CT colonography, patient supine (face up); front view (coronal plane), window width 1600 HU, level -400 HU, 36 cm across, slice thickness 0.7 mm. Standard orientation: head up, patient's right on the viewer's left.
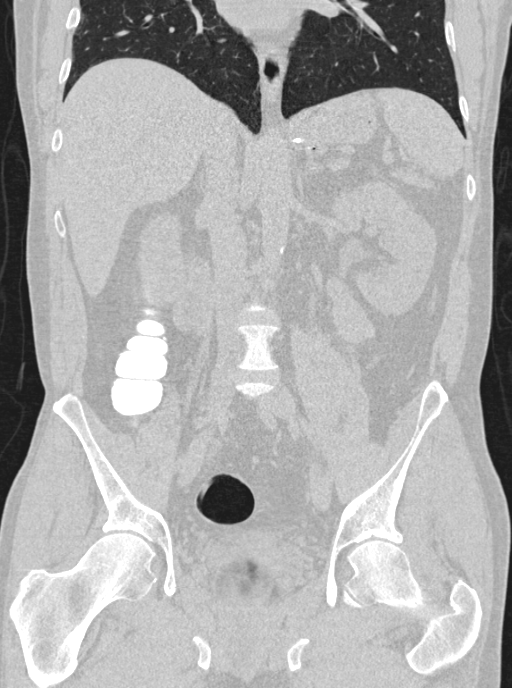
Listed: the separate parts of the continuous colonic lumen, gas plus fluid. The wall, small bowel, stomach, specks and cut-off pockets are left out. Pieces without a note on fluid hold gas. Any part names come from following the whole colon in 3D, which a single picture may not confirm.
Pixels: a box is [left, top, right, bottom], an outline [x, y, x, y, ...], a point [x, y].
Colon lumen: 2 pieces.
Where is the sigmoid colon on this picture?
Near the midline, [198, 475, 253, 522], 3.1 cm wide.
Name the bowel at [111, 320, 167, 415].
Ascending colon, 3.2 cm wide, filled with fluid, tagged bright, near 1070 HU.